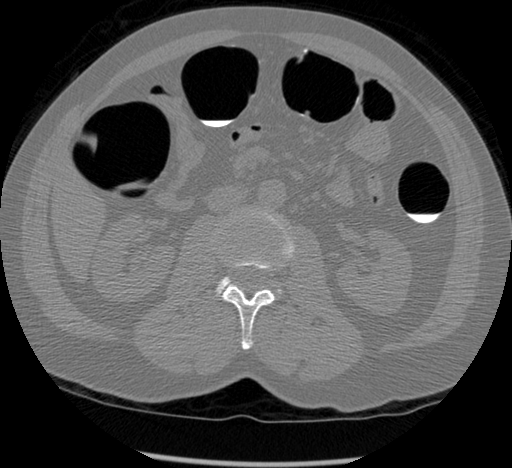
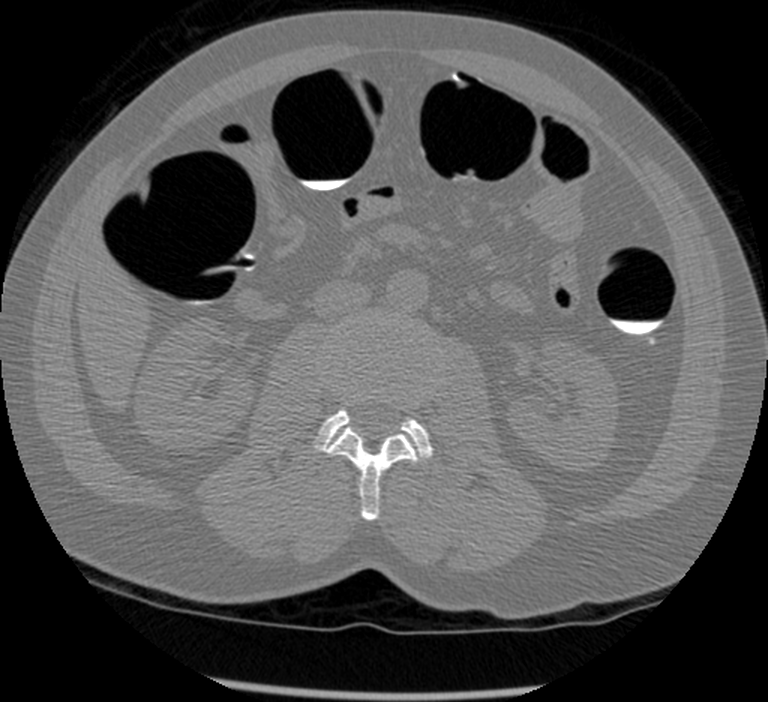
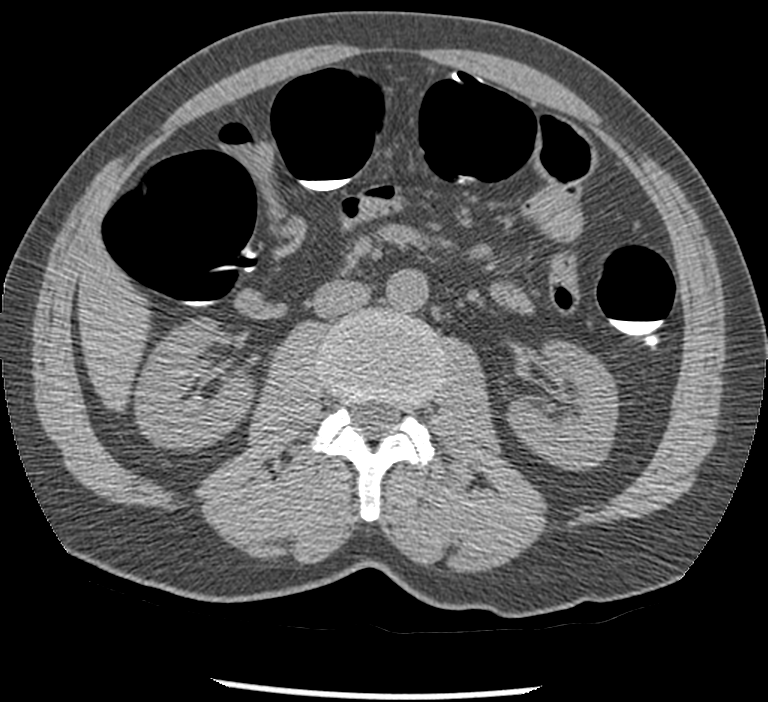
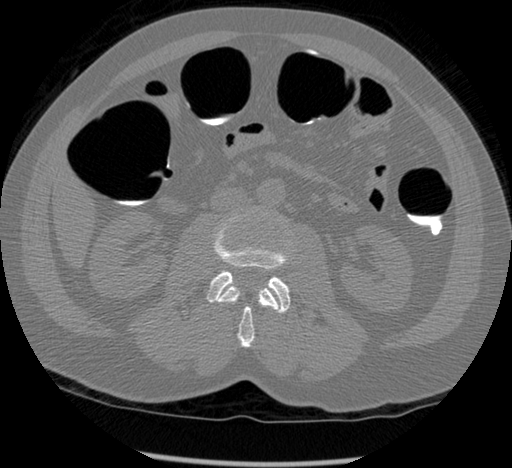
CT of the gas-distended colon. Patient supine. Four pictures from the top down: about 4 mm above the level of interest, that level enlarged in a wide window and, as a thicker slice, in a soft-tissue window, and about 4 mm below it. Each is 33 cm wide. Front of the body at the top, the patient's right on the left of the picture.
The slice lies about 6 cm above the top of the iliac crests.
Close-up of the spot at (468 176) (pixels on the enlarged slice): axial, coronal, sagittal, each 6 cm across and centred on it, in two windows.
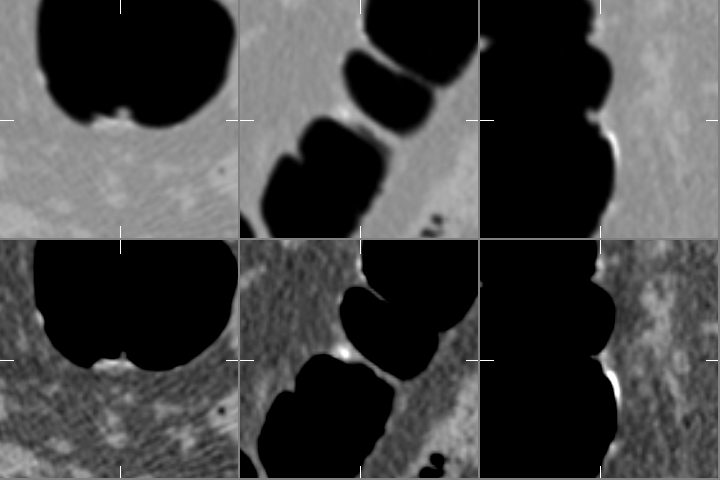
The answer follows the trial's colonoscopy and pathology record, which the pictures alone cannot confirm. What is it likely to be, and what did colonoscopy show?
Probably not a polyp: none was recorded in this colon on CT or at same-day colonoscopy.